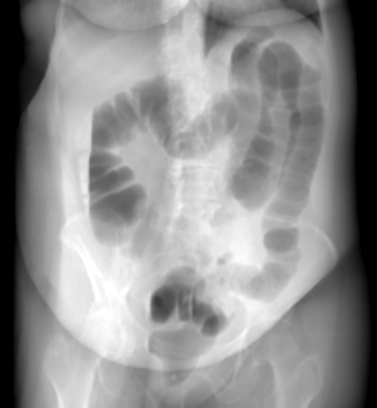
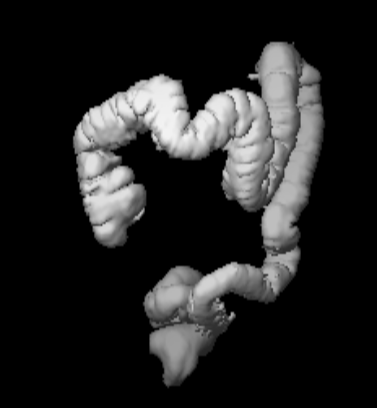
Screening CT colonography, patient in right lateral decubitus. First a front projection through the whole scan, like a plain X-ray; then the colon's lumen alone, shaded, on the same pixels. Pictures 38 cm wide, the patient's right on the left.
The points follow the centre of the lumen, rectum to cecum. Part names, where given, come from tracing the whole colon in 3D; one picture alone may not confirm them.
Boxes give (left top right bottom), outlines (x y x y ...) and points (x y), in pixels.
Rectum: (171 377), (183 343), (192 318), (175 311).
Upper rectum or lowest sigmoid colon: (175 311), (181 297), (175 290).
Sigmoid colon: (175 290), (159 314), (176 301), (186 315), (206 313), (215 327), (211 319), (203 304), (223 282), (250 283), (270 285), (284 261).
Sigmoid-descending junction: (284 261), (285 241), (280 215), (290 201).
Descending colon: (290 201), (299 169), (308 133), (304 101), (288 72).
Left colic (splenic) flexure: (288 72), (278 58), (279 93).
Transverse colon: (279 93), (277 133), (262 167), (251 195), (244 169), (249 131), (227 116), (201 139), (171 135), (157 101), (142 103).
Hepatic flexure: (142 103), (112 124), (99 143).
Upper cecum or lowest ascending colon: (99 143), (98 163).
Cecum: (98 163), (104 197), (109 206).
The colon measures 150 cm along its middle. It holds 1,490 mL of gas and 50 mL of fluid. The lumen is widest in the cecum (3.7 cm). Above the iliac crests, the splenic flexure rises 15 cm and the hepatic flexure 8 cm.